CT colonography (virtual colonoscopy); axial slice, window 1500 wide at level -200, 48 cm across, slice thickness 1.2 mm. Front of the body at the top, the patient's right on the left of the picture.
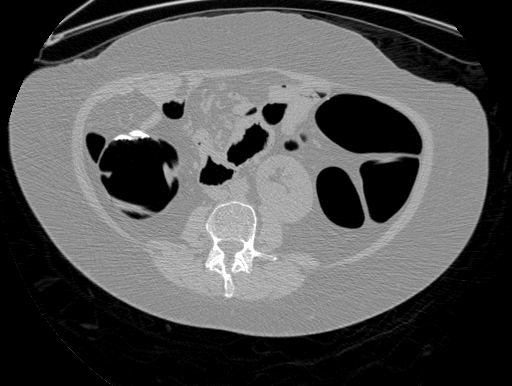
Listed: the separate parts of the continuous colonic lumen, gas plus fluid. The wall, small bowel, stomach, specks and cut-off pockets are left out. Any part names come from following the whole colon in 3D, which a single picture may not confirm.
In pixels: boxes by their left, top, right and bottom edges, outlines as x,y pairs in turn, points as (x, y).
The fluid lies against the front wall of the bowel, so the patient is prone (lying on the front).
Level: about 5 cm above the top of the iliac crests. The open lumen of the colon shows in 4 places.
1. Colon, on the patient's right: (l=99, t=130, r=177, b=211); 4.8 cm wide; fluid fills about 5%, tagged bright, near 680 HU, up to 12 mm deep, fluid at (l=115, t=130, r=152, b=142).
2. Colon, on the patient's left: (l=316, t=94, r=421, b=153); 5.2 cm wide; gas only.
3. Colon, on the patient's left: (l=317, t=167, r=363, b=227); 3.5 cm wide; no fluid.
4. Colon, on the patient's left: (l=360, t=158, r=418, b=222); 4.2 cm wide; no fluid.
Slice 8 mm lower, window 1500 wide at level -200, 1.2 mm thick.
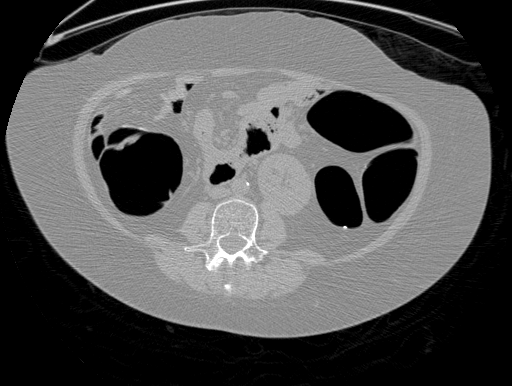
Colon lumen: 5 pieces.
1. Colon, on the patient's right: (l=100, t=133, r=181, b=215); 6.0 cm wide; gas-filled, no fluid.
2. Colon, on the patient's right: outline (125,128,139,131,129,134,117,142,108,143,109,137,113,132); 1.0 cm wide; filled with gas.
3. Colon, on the patient's left: (l=307, t=91, r=411, b=151); 5.3 cm wide; no fluid.
4. Colon, on the patient's left: (l=315, t=166, r=361, b=227); 3.5 cm wide; gas only.
5. Colon, on the patient's left: (l=363, t=149, r=416, b=221); 4.4 cm wide; filled with gas.
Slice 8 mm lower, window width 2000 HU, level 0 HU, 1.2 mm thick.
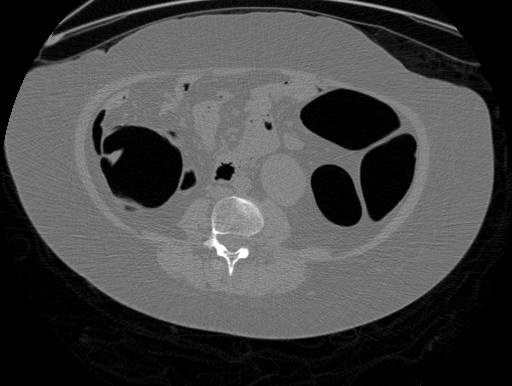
The open lumen of the colon shows in 4 places.
1. Colon, on the patient's right: (l=101, t=126, r=181, b=207); 5.8 cm wide; filled with gas.
2. Colon, on the patient's left: (l=301, t=89, r=399, b=149); 5.2 cm wide; filled with gas.
3. Colon, on the patient's left: (l=311, t=165, r=361, b=225); 3.8 cm wide; gas-filled, no fluid.
4. Colon, on the patient's left: (l=361, t=134, r=415, b=220); 4.8 cm wide; no fluid.